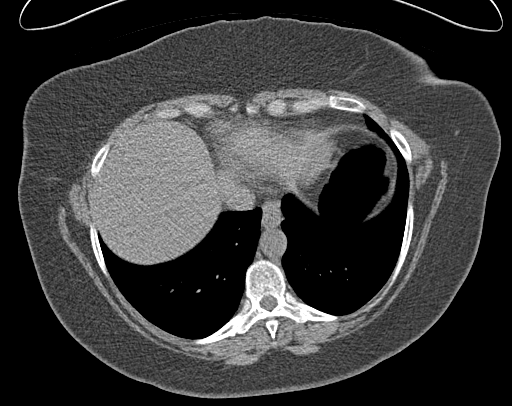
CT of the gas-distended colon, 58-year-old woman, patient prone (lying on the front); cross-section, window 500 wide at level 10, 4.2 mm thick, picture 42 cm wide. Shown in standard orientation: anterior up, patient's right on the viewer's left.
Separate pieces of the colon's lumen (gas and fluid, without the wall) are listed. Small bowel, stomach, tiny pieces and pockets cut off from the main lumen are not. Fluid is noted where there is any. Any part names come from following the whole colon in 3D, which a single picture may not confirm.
Positions are pixels; a box gives two corners and an outline is an SVG path.
Height: about 22 cm above the top of the iliac crests. The open lumen of the colon shows in one place.
1. Colonic loop, on the patient's left: x1=320 y1=147 x2=384 y2=223; 3.9 cm wide.